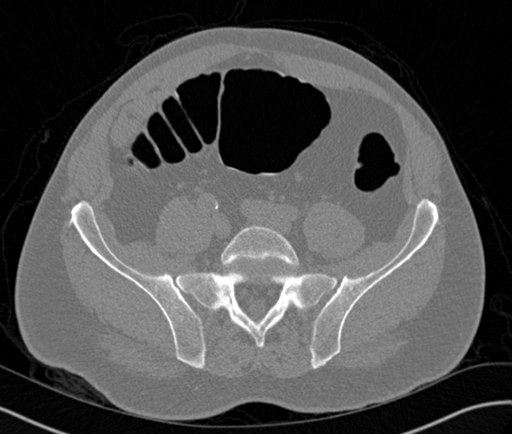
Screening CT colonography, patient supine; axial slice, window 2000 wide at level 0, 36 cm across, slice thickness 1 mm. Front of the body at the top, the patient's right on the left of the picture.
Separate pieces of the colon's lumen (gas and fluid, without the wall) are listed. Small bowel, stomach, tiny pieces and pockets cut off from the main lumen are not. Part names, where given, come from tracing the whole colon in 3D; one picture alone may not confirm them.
Positions are pixels; a box gives two corners and an outline is an SVG path.
Height: about 5 cm below the top of the iliac crests. The open lumen of the colon shows in 6 places.
| Part | Side | Place | Width | Content |
| --- | --- | --- | --- | --- |
| loop of colon | on the patient's right | outline M141 134H143L152 146L159 160L158 164L154 167H150L145 162L140 160L132 150L135 141Z | 1.4 cm | no fluid |
| loop of colon | on the patient's right | outline M155 113H157L164 121L183 151L184 155L180 160L175 162L167 161L162 155L157 143L151 136L148 129V123L150 118Z | 1.4 cm | filled with gas |
| loop of colon | on the patient's right | outline M170 97L176 101L183 111L188 123L198 139L201 146L197 151H189L163 110V103Z | 1.2 cm | gas only |
| loop of colon | on the patient's right | outline M213 73L219 74L216 95L217 121L214 138L207 143L182 106L177 89L188 80L200 75L209 76Z | 2.5 cm | filled with gas |
| loop of colon | near the midline | x1=219 y1=70 x2=330 y2=173 | 6.4 cm | gas-filled; some tagged residue lies along the wall |
| loop of colon | on the patient's left | x1=355 y1=133 x2=398 y2=190 | 2.2 cm | gas only |
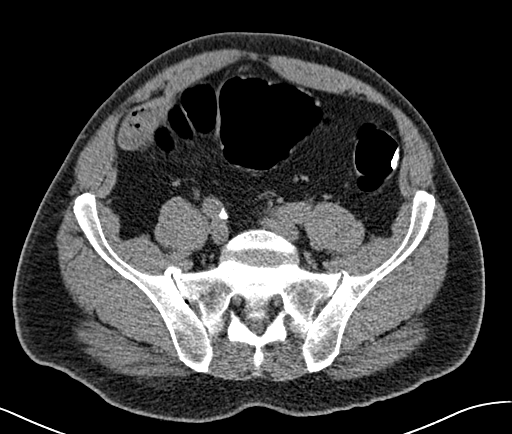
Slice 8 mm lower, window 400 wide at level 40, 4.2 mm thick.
4 separate pieces of colon lumen.
| Part | Side | Place | Width | Content |
| --- | --- | --- | --- | --- |
| loop of colon | on the patient's right | x1=173 y1=112 x2=186 y2=131 | 0.8 cm | gas only |
| loop of colon | on the patient's right | x1=184 y1=88 x2=214 y2=127 | 2.0 cm | no fluid |
| loop of colon | near the midline | x1=220 y1=80 x2=317 y2=167 | 5.2 cm | filled with gas |
| loop of colon | on the patient's left | x1=357 y1=132 x2=396 y2=188 | 2.4 cm | gas-filled; some tagged residue lies along the wall |
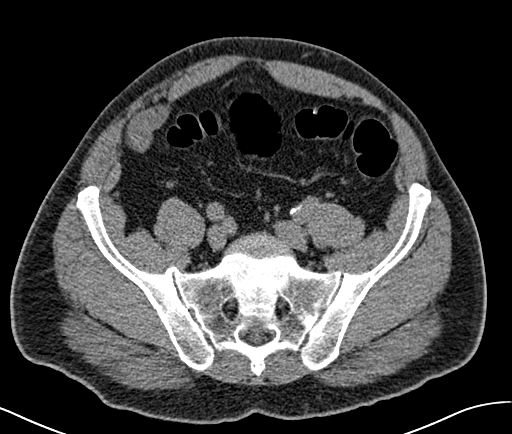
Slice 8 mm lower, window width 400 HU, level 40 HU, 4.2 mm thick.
Colon lumen: 6 pieces.
| Part | Side | Place | Width | Content |
| --- | --- | --- | --- | --- |
| loop of colon | on the patient's right | x1=169 y1=129 x2=188 y2=144 | 0.9 cm | no fluid |
| loop of colon | on the patient's right | x1=178 y1=116 x2=200 y2=136 | 1.0 cm | no fluid |
| loop of colon | on the patient's right | x1=201 y1=114 x2=215 y2=131 | 0.8 cm | gas-filled, no fluid |
| loop of colon | near the midline | outline M245 99H250L257 105L259 107L257 113L269 119L273 125V132L268 140V144L262 148L248 149L244 145L247 126L237 121L235 107Z | 1.8 cm | no fluid |
| loop of colon | on the patient's left | x1=297 y1=107 x2=345 y2=135 | 1.7 cm | no fluid |
| loop of colon | on the patient's left | x1=355 y1=121 x2=395 y2=174 | 2.1 cm | no fluid |